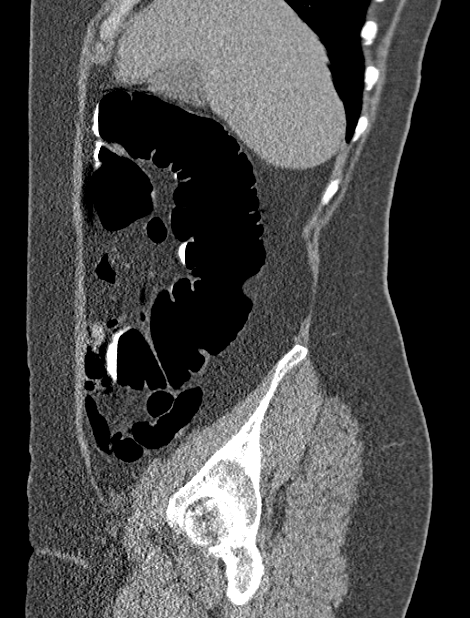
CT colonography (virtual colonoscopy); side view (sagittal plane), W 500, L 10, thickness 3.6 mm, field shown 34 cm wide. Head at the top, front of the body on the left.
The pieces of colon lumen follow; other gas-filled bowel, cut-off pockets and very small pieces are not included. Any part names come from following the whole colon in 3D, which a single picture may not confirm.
In pixels: boxes by their left, top, right and bottom edges, outlines as x,y pairs in turn, points as (x, y).
Patient prone (face down): fluid settles along the front wall.
The plane lies 10 cm right of the midline. The open lumen of the colon shows in 3 places.
1. Colon: outline (115,92,130,102,135,93,143,94,218,124,236,143,237,157,244,155,253,178,248,189,257,204,246,213,258,215,254,224,260,226,256,240,263,256,238,286,249,309,216,353,195,346,201,363,196,370,186,367,188,375,174,385,155,345,152,317,162,294,177,301,173,291,179,282,186,280,194,293,195,283,203,281,194,274,197,264,189,268,180,256,181,246,194,244,202,233,180,239,172,221,175,210,190,206,177,203,175,193,193,176,178,177,184,168,174,170,173,160,157,164,156,147,148,158,134,157,119,140,95,132,95,111); 4.4 cm wide; under 5% fluid, tagged bright, near 660 HU, up to 6 mm deep, fluid at (l=93, t=107, r=100, b=134) and (l=180, t=243, r=188, b=262).
2. Colon: (l=93, t=145, r=150, b=229); 3.9 cm wide; a little fluid, contrast-tagged, about 960 HU, up to 4 mm deep, fluid at (l=95, t=145, r=100, b=159).
3. Colon: (l=108, t=331, r=164, b=387); 3.1 cm wide; fluid fills about 15%, tagged bright, near 710 HU, up to 9 mm deep, fluid at (l=108, t=336, r=120, b=377).